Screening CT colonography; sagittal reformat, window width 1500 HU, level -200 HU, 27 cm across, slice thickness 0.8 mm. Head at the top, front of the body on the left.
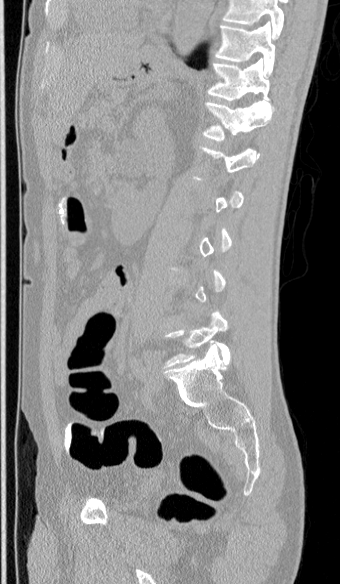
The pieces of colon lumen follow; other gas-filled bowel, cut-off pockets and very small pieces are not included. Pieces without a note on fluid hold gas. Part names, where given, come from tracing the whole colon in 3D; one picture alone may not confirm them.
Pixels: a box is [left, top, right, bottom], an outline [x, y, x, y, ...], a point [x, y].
Patient prone (face down): fluid settles along the anterior wall.
The plane lies 3 cm left of the midline. 6 separate pieces of colon lumen.
1. Transverse colon: [58, 198, 85, 231]; 1.9 cm wide; 35% of it is fluid, tagged (320 HU), up to 9 mm deep, fluid at [58, 199, 68, 230].
2. Sigmoid colon: [65, 420, 161, 468]; 2.1 cm wide; fluid fills about 5%, contrast-tagged, about 1460 HU, up to 5 mm deep, fluid at [65, 424, 71, 448].
3. Sigmoid colon: outline [102, 312, 113, 318, 114, 330, 101, 349, 103, 356, 100, 363, 69, 368, 68, 361, 71, 353, 77, 344, 78, 338, 84, 334, 88, 321]; 2.1 cm wide.
4. Sigmoid colon: [69, 372, 118, 420]; 2.2 cm wide.
5. Rectum: [158, 494, 214, 521]; 1.9 cm wide.
6. Rectum: [180, 456, 225, 499]; 2.5 cm wide.